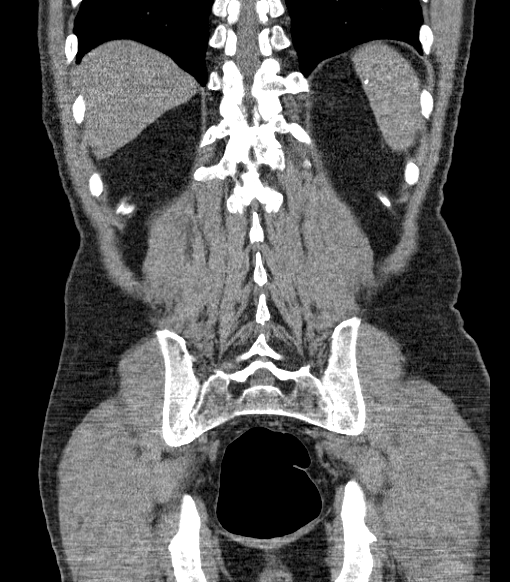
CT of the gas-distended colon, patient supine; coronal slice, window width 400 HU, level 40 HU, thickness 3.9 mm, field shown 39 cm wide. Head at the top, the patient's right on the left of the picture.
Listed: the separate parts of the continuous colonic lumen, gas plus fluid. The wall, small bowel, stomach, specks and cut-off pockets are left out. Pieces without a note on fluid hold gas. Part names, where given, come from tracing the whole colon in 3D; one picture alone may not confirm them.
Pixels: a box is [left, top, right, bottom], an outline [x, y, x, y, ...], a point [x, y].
Colon lumen: one piece.
1. Rectum, across the midline: [218, 429, 319, 537]; 6.3 cm wide; gas-filled; some tagged residue lies along the wall.